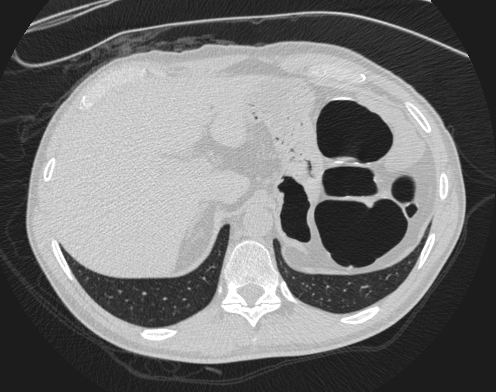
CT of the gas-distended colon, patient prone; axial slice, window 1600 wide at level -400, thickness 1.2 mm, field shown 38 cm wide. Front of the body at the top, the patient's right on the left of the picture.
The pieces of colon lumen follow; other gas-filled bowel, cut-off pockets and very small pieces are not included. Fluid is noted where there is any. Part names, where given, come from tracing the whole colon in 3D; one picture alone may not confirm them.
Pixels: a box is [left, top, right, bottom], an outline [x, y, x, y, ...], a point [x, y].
The slice lies about 18 cm above the top of the iliac crests. The open lumen of the colon shows in 5 places.
Descending colon near the splenic flexure, on the patient's left, at [315, 199, 406, 266]: 4.5 cm wide. Splenic flexure, on the patient's left, at [317, 101, 391, 162]: 4.2 cm wide, gas, with bright residue at its wall. Splenic flexure, on the patient's left, at [323, 167, 376, 195]: 2.2 cm wide. Descending colon, on the patient's left, at [392, 177, 413, 201]: 1.6 cm wide. Descending colon, on the patient's left, at [406, 204, 416, 216]: 0.6 cm wide.
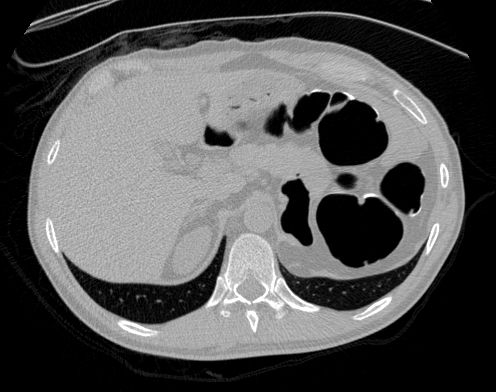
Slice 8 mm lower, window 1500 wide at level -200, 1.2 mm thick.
7 separate pieces of colon lumen.
Transverse colon, near the midline, at outline [281, 106, 284, 106, 285, 110, 283, 117, 286, 118, 281, 124, 281, 132, 277, 135, 269, 131, 269, 129, 267, 128, 269, 125, 269, 120, 274, 116, 275, 113, 279, 111]: 1.0 cm wide. Transverse colon, on the patient's left, at outline [314, 89, 320, 89, 322, 93, 329, 95, 326, 105, 307, 127, 297, 130, 291, 123, 290, 124, 288, 117, 291, 121, 293, 120, 295, 107, 300, 99, 304, 96, 308, 97]: 1.9 cm wide. Descending colon near the splenic flexure, on the patient's left, at [316, 195, 402, 267]: 4.3 cm wide, gas, with bright residue at its wall. Transverse colon near the splenic flexure, on the patient's left, at [319, 100, 387, 165]: 4.2 cm wide, gas, with bright residue at its wall. Transverse colon near the splenic flexure, on the patient's left, at [331, 93, 345, 104]: 0.6 cm wide. Splenic flexure, on the patient's left, at [338, 174, 353, 186]: 0.8 cm wide. Descending colon, on the patient's left, at [381, 163, 423, 212]: 3.0 cm wide.
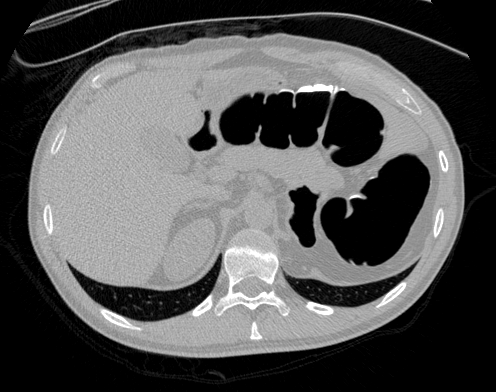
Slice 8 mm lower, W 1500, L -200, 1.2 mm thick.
The open lumen of the colon shows in 2 places.
Transverse colon near the splenic flexure, on the patient's left, at outline [315, 85, 343, 88, 378, 111, 383, 123, 378, 131, 381, 142, 370, 157, 356, 164, 341, 165, 332, 158, 341, 147, 323, 144, 336, 92, 329, 93, 323, 120, 316, 128, 317, 137, 310, 145, 296, 145, 290, 133, 284, 148, 265, 145, 260, 139, 260, 123, 248, 143, 235, 144, 224, 138, 220, 128, 222, 114, 244, 96, 262, 94, 264, 105, 269, 96, 278, 95, 282, 89]: 3.9 cm wide, fluid fills about 5%, tagged bright, near 1340 HU, up to 8 mm deep, fluid at [290, 85, 343, 95]. Descending colon near the splenic flexure, on the patient's left, at outline [401, 155, 418, 159, 429, 176, 427, 191, 407, 234, 397, 250, 380, 263, 370, 265, 364, 260, 357, 264, 351, 258, 347, 260, 323, 228, 324, 205, 333, 198, 343, 199, 343, 218, 348, 218, 354, 211, 351, 200, 365, 200, 362, 189, 378, 177, 385, 164]: 4.4 cm wide, gas-filled; some tagged residue lies along the wall.